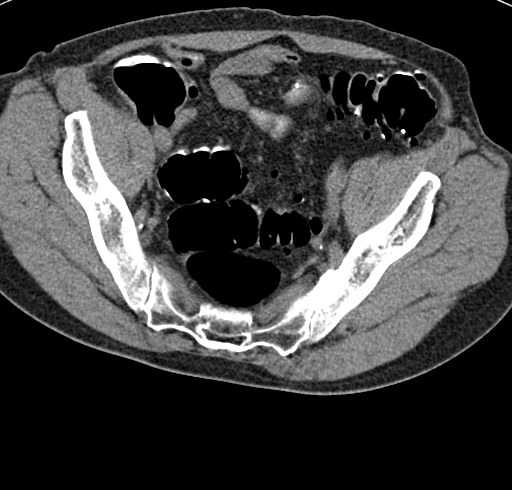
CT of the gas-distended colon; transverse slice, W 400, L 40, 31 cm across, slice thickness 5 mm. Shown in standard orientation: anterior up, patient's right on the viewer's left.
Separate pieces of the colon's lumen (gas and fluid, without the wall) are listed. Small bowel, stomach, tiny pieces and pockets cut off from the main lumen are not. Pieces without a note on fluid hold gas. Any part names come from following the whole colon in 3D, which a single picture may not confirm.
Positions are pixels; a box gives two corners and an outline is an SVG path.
Position: prone (lying on the front), as the fluid layers on the anterior side.
Height: about 9 cm below the iliac crests. 10 separate pieces of colon lumen.
Cecum, on the patient's right, at outline M141 56L169 64L181 83L183 96L178 104L172 106L173 117L168 123L158 120V112L154 109L150 111V120H143L137 102L115 78L117 63Z: 3.0 cm wide, fluid fills about 15%, tagged bright, near 600 HU, fluid at x1=116 y1=56 x2=170 y2=69. Sigmoid colon, on the patient's right, at x1=161 y1=152 x2=238 y2=200: 2.6 cm wide, gas, with bright residue at its wall. Sigmoid colon, near the midline, at x1=169 y1=202 x2=253 y2=250: 2.6 cm wide. Upper rectum or lowest sigmoid colon, near the midline, at x1=189 y1=255 x2=276 y2=303: 2.7 cm wide. Sigmoid colon, near the midline, at x1=265 y1=215 x2=290 y2=242: 0.6 cm wide. Sigmoid colon, on the patient's left, at x1=293 y1=217 x2=308 y2=244: 0.8 cm wide. Sigmoid colon, on the patient's left, at x1=336 y1=76 x2=346 y2=95: 0.6 cm wide. Sigmoid colon, on the patient's left, at x1=351 y1=76 x2=363 y2=101: 0.6 cm wide. Sigmoid colon, on the patient's left, at x1=363 y1=82 x2=372 y2=115: 0.5 cm wide. Sigmoid colon, on the patient's left, at outline M397 75L412 78L416 87L425 94V107L430 102L433 103L432 109L425 118L406 129L401 126L409 108L398 105L394 125L391 126L380 100L381 91L387 90L392 85L391 79Z: 1.6 cm wide, gas, with bright residue at its wall.